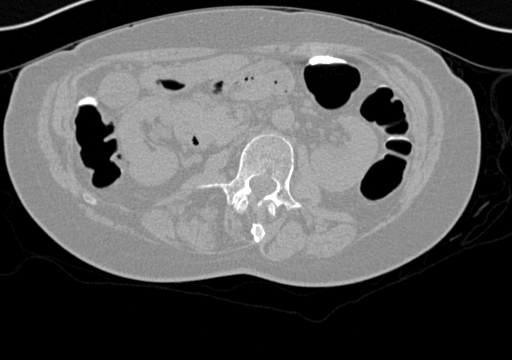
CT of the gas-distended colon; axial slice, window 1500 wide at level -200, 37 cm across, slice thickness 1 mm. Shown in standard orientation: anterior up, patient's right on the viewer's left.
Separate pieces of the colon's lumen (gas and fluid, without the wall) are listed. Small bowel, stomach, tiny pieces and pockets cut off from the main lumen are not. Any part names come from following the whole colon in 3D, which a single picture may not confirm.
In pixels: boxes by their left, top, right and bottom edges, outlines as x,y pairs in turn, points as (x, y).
Patient prone: fluid settles along the front wall.
The slice lies about 7 cm above the top of the iliac crests. Colon lumen: 5 pieces.
Hepatic flexure, on the patient's right, at outline (85,98,95,100,94,108,101,122,106,127,112,126,111,132,104,136,102,141,106,143,115,140,115,149,108,159,119,169,119,175,103,186,96,186,93,183,95,170,84,163,81,156,82,147,77,140,75,121,80,110,78,104): 2.0 cm wide, fluid fills about 5%, tagged bright, near 780 HU, up to 7 mm deep, fluid at (l=78, t=98, r=95, b=107). Splenic flexure, on the patient's left, at (l=304, t=56, r=359, b=108): 3.2 cm wide, 15% of it is fluid, tagged (1510 HU), up to 8 mm deep, fluid at (l=308, t=56, r=348, b=66). Descending colon near the splenic flexure, on the patient's left, at outline (380,88,386,88,391,91,392,96,389,99,391,103,395,101,401,103,404,114,403,119,407,125,404,132,388,132,386,130,387,128,393,126,394,123,379,124,374,119,368,120,361,113,361,107,364,101): 1.9 cm wide, gas-filled, no fluid. Descending colon, on the patient's left, at outline (386,155,405,161,400,181,383,196,374,199,369,198,361,190,362,181,369,169,375,163,383,160): 2.2 cm wide, gas-filled, no fluid. Descending colon, on the patient's left, at (l=386, t=141, r=410, b=154): 0.9 cm wide, gas-filled; some tagged residue lies along the wall.